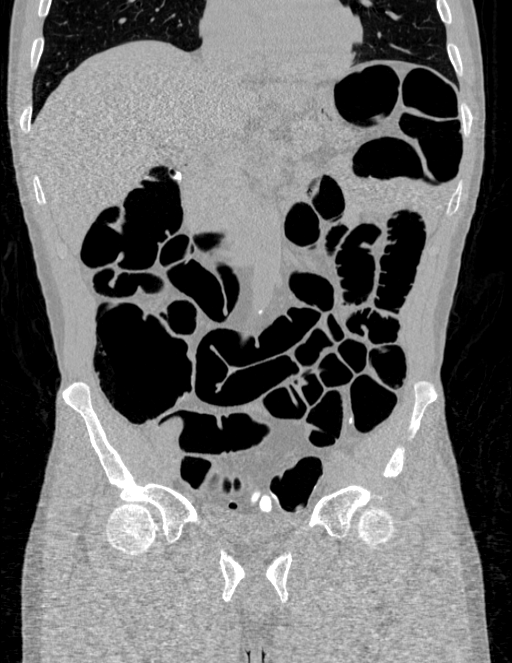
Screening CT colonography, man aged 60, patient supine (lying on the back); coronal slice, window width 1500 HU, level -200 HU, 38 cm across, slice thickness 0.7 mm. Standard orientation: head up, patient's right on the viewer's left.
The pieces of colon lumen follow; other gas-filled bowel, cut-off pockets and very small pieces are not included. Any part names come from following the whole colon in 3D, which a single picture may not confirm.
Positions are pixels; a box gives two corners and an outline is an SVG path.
The open lumen of the colon shows in 11 places.
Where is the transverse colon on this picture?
On the patient's left, x1=334 y1=66 x2=398 y2=126, 3.4 cm wide, gas-filled, no fluid.
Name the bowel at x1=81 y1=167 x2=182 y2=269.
Ascending colon, 3.5 cm wide, almost all gas.
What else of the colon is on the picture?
Cecum, on the patient's right, x1=94 y1=304 x2=191 y2=423, 6.3 cm wide, no fluid.
Sigmoid colon, near the midline, outline M178 411L212 415L220 430L223 428L222 416L227 418L231 414H245L252 422L264 425L267 432L256 444L246 448L218 453L186 451L181 448L179 441L184 419L173 414L159 423L164 417Z, 2.6 cm wide, no fluid.
Sigmoid colon, on the patient's right, x1=181 y1=457 x2=210 y2=487, 1.8 cm wide, no fluid.
Sigmoid colon, near the midline, x1=252 y1=493 x2=272 y2=510, 0.8 cm wide, filled with fluid, contrast-tagged, about 890 HU.
Sigmoid colon, on the patient's left, outline M310 457L320 461L321 473L308 495L306 504L299 503L292 510H287L282 507L278 496L272 491L270 487L272 480L276 476L280 481L286 471L293 469L300 460Z, 2.3 cm wide, gas only.
Sigmoid colon near the descending colon, on the patient's left, x1=351 y1=375 x2=396 y2=432, 2.9 cm wide, gas only.
Descending colon, on the patient's left, x1=353 y1=138 x2=429 y2=180, 2.9 cm wide, no fluid.
Descending colon running into the splenic flexure, on the patient's left, outline M403 114L436 122L458 120L461 154L457 172L453 177L439 181L434 176L428 167L418 138L401 129L399 122Z, 3.0 cm wide, no fluid.
Splenic flexure, on the patient's left, x1=402 y1=69 x2=457 y2=117, 2.8 cm wide, gas-filled, no fluid.